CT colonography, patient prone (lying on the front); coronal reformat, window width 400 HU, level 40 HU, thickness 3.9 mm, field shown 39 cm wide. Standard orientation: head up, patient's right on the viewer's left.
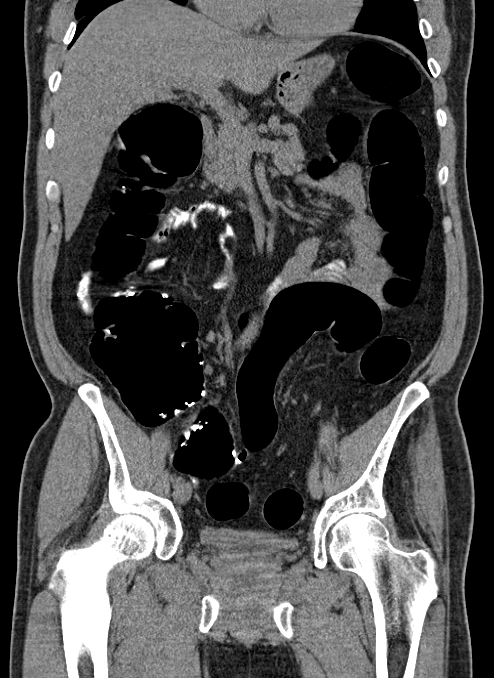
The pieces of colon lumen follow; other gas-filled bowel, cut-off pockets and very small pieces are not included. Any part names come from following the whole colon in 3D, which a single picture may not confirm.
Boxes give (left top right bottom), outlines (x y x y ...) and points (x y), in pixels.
The open lumen of the colon shows in 13 places.
1. Ascending colon near the cecum, on the patient's right: (91 293 201 424); 5.9 cm wide; gas, with bright residue at its wall.
2. Transverse colon, on the patient's right: outline (134 192 152 192 161 199 161 205 156 212 144 212 155 217 147 235 140 236 126 230 122 232 122 237 138 239 141 245 136 260 114 273 100 261 100 240 104 236 106 224 118 214 113 204 115 197 129 196); 2.6 cm wide; gas only.
3. Transverse colon, on the patient's right: outline (122 156 132 157 144 164 147 170 147 175 166 176 169 177 170 180 165 184 147 182 140 176 133 174 129 169 124 167 121 161); 1.1 cm wide; filled with gas.
4. Transverse colon near the hepatic flexure, on the patient's right: (123 105 201 174); 4.4 cm wide; filled with gas.
5. Cecum, on the patient's right: (175 414 231 474); 3.4 cm wide; gas-filled; some tagged residue lies along the wall.
6. Sigmoid colon, near the midline: (207 483 247 518); 2.6 cm wide; gas only.
7. Sigmoid colon, on the patient's left: outline (308 284 336 285 364 295 378 310 379 329 361 344 344 348 333 336 337 323 333 316 326 327 314 329 288 351 272 382 275 429 262 445 250 445 240 410 239 373 269 324 273 300 283 291); 3.9 cm wide; no fluid.
8. Sigmoid colon, on the patient's left: (265 490 301 527); 2.6 cm wide; filled with gas.
9. Transverse colon, on the patient's left: (331 117 356 149); 1.9 cm wide; filled with gas.
10. Left colic (splenic) flexure, on the patient's left: outline (364 43 380 45 407 60 418 75 418 85 407 93 382 98 380 95 392 90 389 85 376 79 364 87 356 83 348 69 348 58 357 46); 2.9 cm wide; gas-filled, no fluid.
11. Sigmoid-descending junction, on the patient's left: (361 338 407 381); 2.8 cm wide; no fluid.
12. Descending colon, on the patient's left: (368 112 430 273); 3.5 cm wide; gas only.
13. Descending colon, on the patient's left: (387 281 413 302); 1.7 cm wide; no fluid.